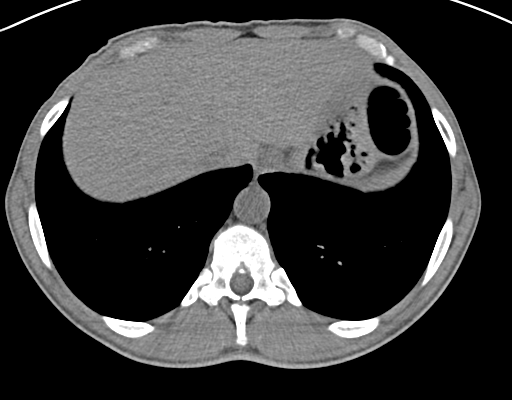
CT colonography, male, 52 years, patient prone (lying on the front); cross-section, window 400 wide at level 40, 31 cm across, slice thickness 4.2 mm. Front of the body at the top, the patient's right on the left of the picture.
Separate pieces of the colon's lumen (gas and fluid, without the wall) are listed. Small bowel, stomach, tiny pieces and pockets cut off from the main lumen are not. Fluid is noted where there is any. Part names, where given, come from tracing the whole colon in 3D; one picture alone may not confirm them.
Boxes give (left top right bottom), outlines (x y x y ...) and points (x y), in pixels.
Height: about 18 cm above the top of the iliac crests. The open lumen of the colon shows in 2 places.
| Part | Side | Place | Width |
| --- | --- | --- | --- |
| splenic flexure | on the patient's left | (370 101 408 152) | 1.8 cm |
| splenic flexure | on the patient's left | (372 89 395 99) | 0.5 cm |
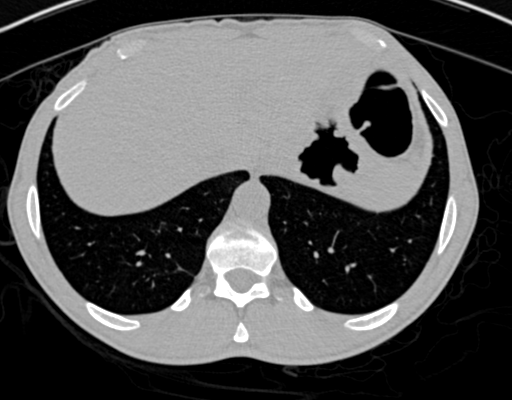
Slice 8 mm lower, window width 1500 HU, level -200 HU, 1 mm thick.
One piece of colon lumen.
| Part | Side | Place | Width |
| --- | --- | --- | --- |
| splenic flexure | on the patient's left | (350 72 411 156) | 2.5 cm |
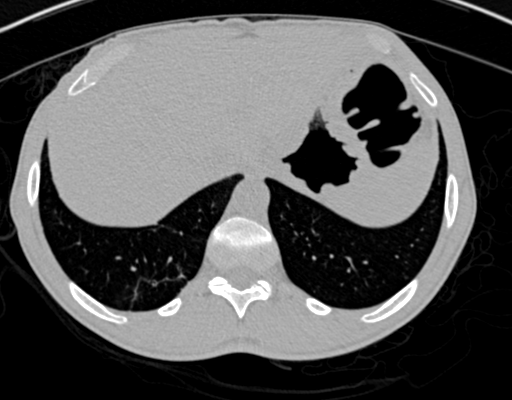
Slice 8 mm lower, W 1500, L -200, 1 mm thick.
The open lumen of the colon shows in one place.
| Part | Side | Place | Width |
| --- | --- | --- | --- |
| splenic flexure | on the patient's left | outline (374 65 389 69 402 84 405 98 397 109 404 111 415 107 411 116 419 118 417 128 405 142 383 149 399 153 394 161 383 166 372 161 367 149 368 140 358 135 376 127 381 120 375 117 356 128 348 119 360 109 354 106 346 112 343 110 344 98) | 2.7 cm |